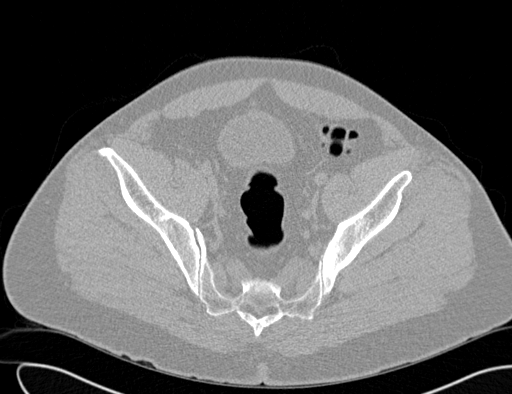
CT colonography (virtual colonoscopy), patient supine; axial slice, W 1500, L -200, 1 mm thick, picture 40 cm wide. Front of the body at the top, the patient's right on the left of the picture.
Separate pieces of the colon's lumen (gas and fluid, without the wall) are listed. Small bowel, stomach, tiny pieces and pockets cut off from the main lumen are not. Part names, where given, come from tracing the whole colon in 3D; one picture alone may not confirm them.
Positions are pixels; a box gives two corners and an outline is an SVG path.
Height: about 9 cm below the top of the iliac crests. The open lumen of the colon shows in 3 places.
Rectum near the sigmoid colon, near the midline, at x1=241 y1=173 x2=283 y2=245: 2.9 cm wide, gas-filled, no fluid. Sigmoid colon, on the patient's left, at x1=330 y1=143 x2=341 y2=154: 0.8 cm wide, no fluid. Sigmoid colon, on the patient's left, at x1=332 y1=129 x2=344 y2=138: 0.7 cm wide, gas only.